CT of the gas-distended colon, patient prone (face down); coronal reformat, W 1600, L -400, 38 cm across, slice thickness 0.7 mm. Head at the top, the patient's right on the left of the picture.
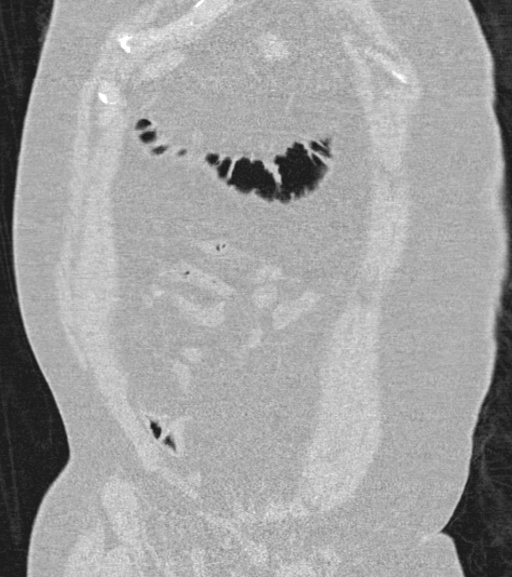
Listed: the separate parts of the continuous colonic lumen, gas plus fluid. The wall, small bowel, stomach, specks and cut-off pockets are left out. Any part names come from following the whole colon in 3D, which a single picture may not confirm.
Boxes give (left top right bottom), outlines (x y x y ...) and points (x y), in pixels.
The open lumen of the colon shows in 2 places.
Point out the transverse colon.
Near the midline, (218 160 230 176), 0.6 cm wide, gas only; on the patient's left, outline (295 143 302 145 306 151 305 155 314 165 317 164 313 155 323 164 317 169 319 174 312 188 305 185 298 195 290 191 289 198 285 199 284 196 281 199 276 197 274 191 270 197 262 196 257 187 241 189 228 183 237 161 243 158 252 164 259 161 263 169 271 174 275 184 274 191 280 193 282 175 280 166 275 161 277 157 285 158 288 148 292 149), 2.4 cm wide, no fluid.